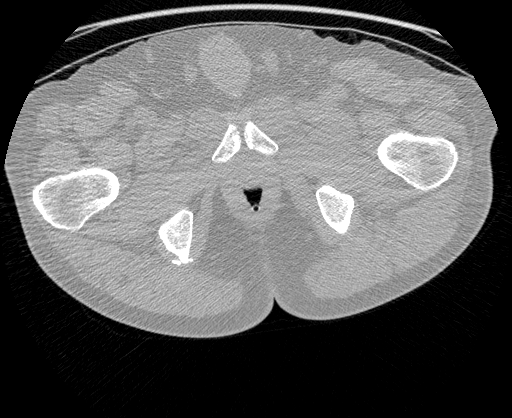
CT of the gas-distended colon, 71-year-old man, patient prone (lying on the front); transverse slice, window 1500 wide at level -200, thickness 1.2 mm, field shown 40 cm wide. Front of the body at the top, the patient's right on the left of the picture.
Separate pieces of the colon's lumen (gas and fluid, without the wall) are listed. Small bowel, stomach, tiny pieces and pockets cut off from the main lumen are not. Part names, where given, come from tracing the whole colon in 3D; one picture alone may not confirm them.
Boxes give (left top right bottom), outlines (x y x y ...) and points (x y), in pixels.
Level: about 20 cm below the iliac crests. Colon lumen: one piece.
1. Rectum, near the midline: (244 189 261 204); 0.8 cm wide; no fluid.